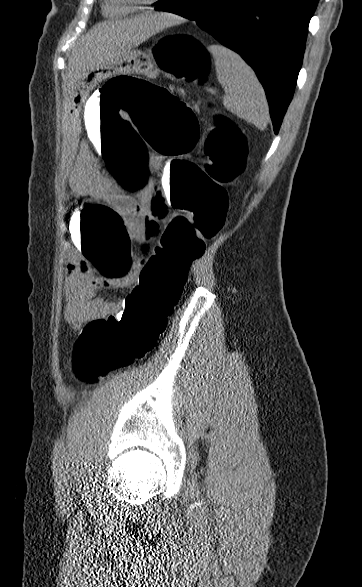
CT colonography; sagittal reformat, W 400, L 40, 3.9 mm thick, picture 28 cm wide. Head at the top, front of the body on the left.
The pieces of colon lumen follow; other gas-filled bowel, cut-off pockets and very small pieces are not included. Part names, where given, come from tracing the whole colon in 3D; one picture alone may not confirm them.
In pixels: boxes by their left, top, right and bottom edges, outlines as x,y pairs in turn, points as (x, y).
The fluid lies against the anterior wall of the bowel, so the patient is prone (lying on the front).
The plane lies 8 cm left of the midline. The open lumen of the colon shows in 6 places.
1. Transverse colon: (l=69, t=206, r=129, b=275); 4.0 cm wide; fluid fills about 15%, tagged (650 HU), up to 13 mm deep, fluid at (l=69, t=208, r=84, b=254).
2. Descending colon near the sigmoid colon: outline (178,218,187,223,204,247,189,262,180,293,164,317,163,330,140,356,102,374,86,377,75,368,74,354,83,331,93,322,107,323,110,317,116,323,122,320,127,297,141,285,142,270,150,259,159,255,156,248,166,248,162,238); 3.7 cm wide; gas-filled; some tagged residue lies along the wall.
3. Transverse colon: outline (118,77,164,89,190,110,197,123,197,138,192,147,167,154,153,147,127,109,117,109,118,118,127,123,143,144,145,174,138,184,130,184,112,170,104,155,99,154,85,123,89,98); 3.9 cm wide; 10% of it is fluid, contrast-tagged, about 880 HU, up to 14 mm deep, fluid at (l=85, t=89, r=102, b=154).
4. Left colic (splenic) flexure: (l=154, t=37, r=207, b=78); 2.9 cm wide; gas-filled, no fluid.
5. Descending colon: outline (173,161,196,166,225,192,227,203,223,221,212,235,203,233,192,209,168,203,163,176,167,164); 3.3 cm wide; about 10% fluid, contrast-tagged, about 840 HU, up to 7 mm deep, fluid at (l=163, t=163, r=171, b=204).
6. Descending colon: (l=205, t=127, r=245, b=179); 2.9 cm wide; filled with gas.